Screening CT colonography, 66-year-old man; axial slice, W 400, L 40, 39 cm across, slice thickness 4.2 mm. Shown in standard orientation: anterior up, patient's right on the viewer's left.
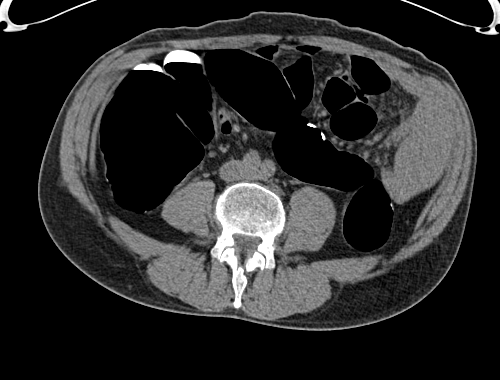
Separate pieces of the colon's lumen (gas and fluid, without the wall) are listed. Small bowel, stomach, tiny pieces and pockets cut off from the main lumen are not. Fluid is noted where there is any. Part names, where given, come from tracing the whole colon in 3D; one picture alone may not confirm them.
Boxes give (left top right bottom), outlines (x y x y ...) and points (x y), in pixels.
The fluid lies against the front wall of the bowel, so the patient is prone (lying on the front).
The slice lies at the iliac crests. Colon lumen: 4 pieces.
1. Loop of colon, on the patient's right: (101 50 212 209); 6.4 cm wide; 5% of it is fluid, tagged bright, near 860 HU, up to 12 mm deep, fluid at (165 50 199 64) and (133 65 160 72).
2. Loop of colon, near the midline: outline (228 50 237 50 272 64 286 85 297 114 275 128 268 128 256 124 235 108 212 79 206 60 212 51); 4.4 cm wide.
3. Loop of colon, on the patient's left: outline (299 119 305 121 304 127 319 132 322 143 328 142 336 152 363 161 371 177 355 187 340 188 306 181 289 173 278 159 275 142 283 130); 3.6 cm wide; gas-filled; some tagged residue lies along the wall.
4. Loop of colon, on the patient's left: (344 183 391 248); 3.5 cm wide.